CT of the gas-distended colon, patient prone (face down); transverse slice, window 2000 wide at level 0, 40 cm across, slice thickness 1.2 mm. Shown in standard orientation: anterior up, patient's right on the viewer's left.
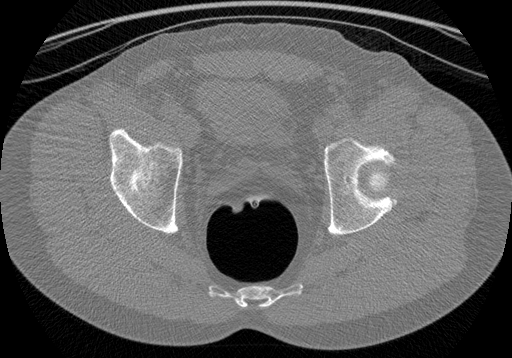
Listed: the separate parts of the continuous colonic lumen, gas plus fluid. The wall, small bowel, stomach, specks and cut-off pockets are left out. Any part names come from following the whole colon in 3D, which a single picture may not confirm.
In pixels: boxes by their left, top, right and bottom edges, outlines as x,y pairs in turn, points as (x, y).
Height: about 13 cm below the top of the iliac crests. One piece of colon lumen.
Rectum, across the midline, at (l=207, t=202, r=297, b=281): 5.6 cm wide, gas-filled; some tagged residue lies along the wall.